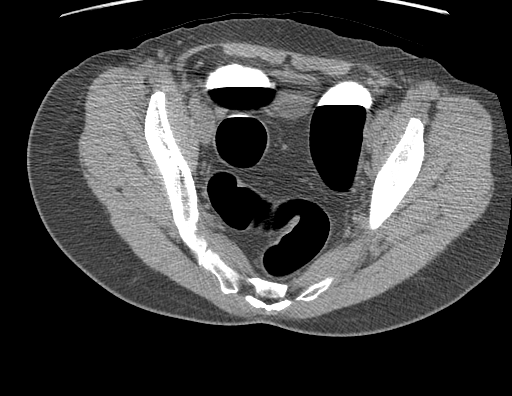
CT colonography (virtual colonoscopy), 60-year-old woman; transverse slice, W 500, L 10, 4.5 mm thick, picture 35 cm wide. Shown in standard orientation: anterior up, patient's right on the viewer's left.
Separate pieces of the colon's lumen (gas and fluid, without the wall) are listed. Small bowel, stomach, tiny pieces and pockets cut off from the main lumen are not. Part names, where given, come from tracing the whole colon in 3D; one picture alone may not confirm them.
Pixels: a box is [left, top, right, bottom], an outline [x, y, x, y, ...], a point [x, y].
Position: prone (lying on the front), as the fluid layers on the anterior side.
Level: about 9 cm below the iliac crests. 5 separate pieces of colon lumen.
1. Sigmoid colon, near the midline: outline [218, 174, 230, 175, 234, 179, 236, 188, 248, 190, 258, 200, 255, 211, 243, 227, 229, 224, 211, 200, 208, 190, 209, 184, 212, 178]; 2.5 cm wide; gas only.
2. Cecum, near the midline: [210, 65, 270, 107]; 2.8 cm wide; 55% of it is fluid, contrast-tagged, about 1040 HU, up to 18 mm deep, fluid at [210, 65, 270, 90].
3. Sigmoid colon, near the midline: [217, 118, 265, 166]; 3.2 cm wide; gas only.
4. Upper rectum or lowest sigmoid colon: outline [296, 202, 309, 203, 322, 212, 328, 222, 327, 234, 322, 245, 309, 259, 289, 271, 274, 273, 267, 268, 265, 256, 300, 222, 302, 215, 299, 211, 287, 218, 282, 216, 284, 208]; 2.2 cm wide; gas only.
5. Sigmoid colon, on the patient's left: [310, 83, 365, 189]; 3.4 cm wide; 20% of it is fluid, tagged bright, near 980 HU, up to 17 mm deep, fluid at [319, 83, 365, 107].